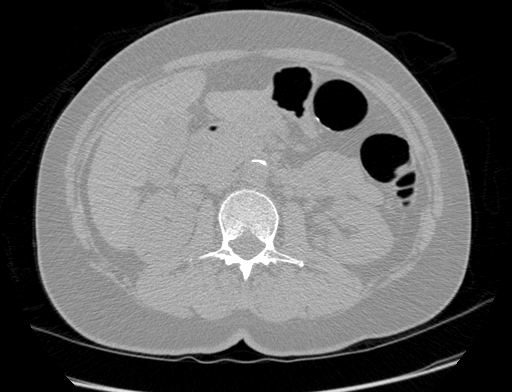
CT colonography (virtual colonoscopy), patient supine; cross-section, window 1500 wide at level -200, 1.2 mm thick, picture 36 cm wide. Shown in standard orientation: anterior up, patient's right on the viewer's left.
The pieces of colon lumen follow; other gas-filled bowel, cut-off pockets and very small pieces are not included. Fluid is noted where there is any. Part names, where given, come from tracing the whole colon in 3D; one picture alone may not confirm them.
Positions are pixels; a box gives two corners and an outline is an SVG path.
The slice lies about 8 cm above the iliac crests. Colon lumen: 3 pieces.
Transverse colon, on the patient's left, at x1=314 y1=80 x2=366 y2=130: 3.3 cm wide. Descending colon, on the patient's left, at x1=361 y1=134 x2=408 y2=181: 2.8 cm wide. Descending colon, on the patient's left, at x1=397 y1=173 x2=414 y2=185: 0.7 cm wide.